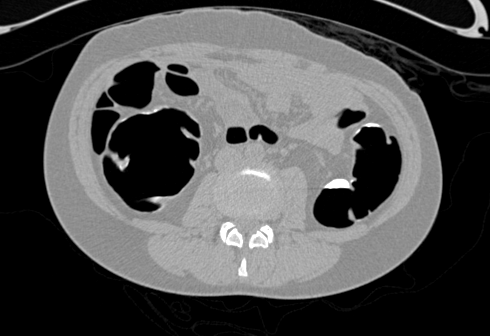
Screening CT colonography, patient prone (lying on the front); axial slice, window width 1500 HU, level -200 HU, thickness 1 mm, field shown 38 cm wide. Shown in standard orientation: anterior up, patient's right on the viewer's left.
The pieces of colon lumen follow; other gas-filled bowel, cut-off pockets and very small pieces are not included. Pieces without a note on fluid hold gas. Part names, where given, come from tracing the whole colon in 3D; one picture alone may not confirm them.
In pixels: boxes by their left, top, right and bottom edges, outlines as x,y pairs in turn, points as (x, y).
Height: about 4 cm above the iliac crests. The open lumen of the colon shows in 2 places.
Ascending colon near the cecum, on the patient's right, at (l=103, t=109, r=199, b=210): 4.7 cm wide, gas, with bright residue at its wall. Descending colon, on the patient's left, at outline (364,127,380,128,387,145,392,143,390,137,395,139,400,153,397,180,390,193,375,208,368,208,362,217,357,218,349,207,347,218,351,224,325,225,314,215,316,200,324,186,335,179,349,181,351,190,355,190,352,183,357,178,353,170,357,150,363,147,354,137): 3.5 cm wide, fluid fills about 5%, tagged bright, near 1390 HU, up to 9 mm deep, fluid at (l=324, t=179, r=351, b=190).
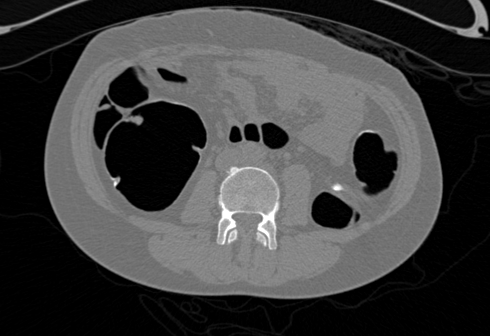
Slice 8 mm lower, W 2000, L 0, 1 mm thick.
The open lumen of the colon shows in 3 places.
Ascending colon near the cecum, on the patient's right, at (l=105, t=102, r=205, b=210): 5.9 cm wide, gas-filled; some tagged residue lies along the wall. Descending colon, on the patient's left, at (l=312, t=192, r=351, b=227): 2.4 cm wide. Descending colon, on the patient's left, at (l=354, t=133, r=396, b=193): 2.8 cm wide, gas-filled; some tagged residue lies along the wall.
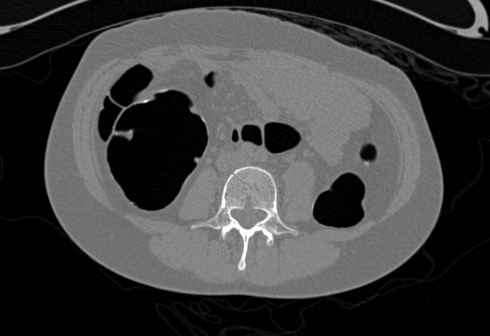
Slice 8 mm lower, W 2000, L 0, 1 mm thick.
3 separate pieces of colon lumen.
Ascending colon near the cecum, on the patient's right, at (l=108, t=91, r=206, b=209): 5.3 cm wide, gas-filled; some tagged residue lies along the wall. Descending colon, on the patient's left, at (l=313, t=173, r=363, b=227): 3.0 cm wide. Descending colon, on the patient's left, at (l=361, t=145, r=375, b=159): 0.9 cm wide.